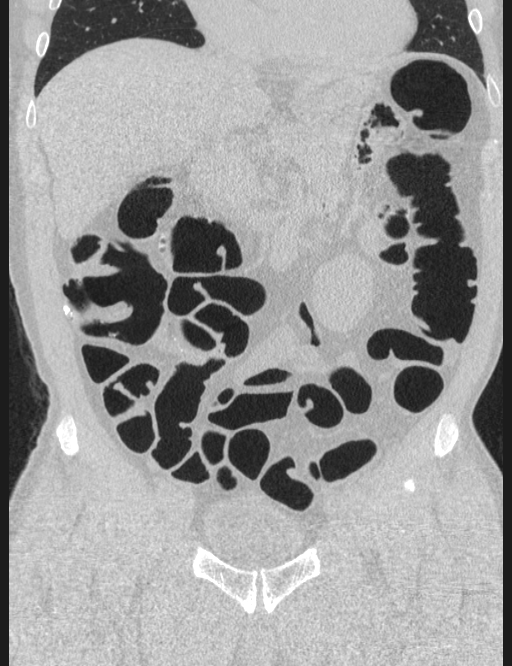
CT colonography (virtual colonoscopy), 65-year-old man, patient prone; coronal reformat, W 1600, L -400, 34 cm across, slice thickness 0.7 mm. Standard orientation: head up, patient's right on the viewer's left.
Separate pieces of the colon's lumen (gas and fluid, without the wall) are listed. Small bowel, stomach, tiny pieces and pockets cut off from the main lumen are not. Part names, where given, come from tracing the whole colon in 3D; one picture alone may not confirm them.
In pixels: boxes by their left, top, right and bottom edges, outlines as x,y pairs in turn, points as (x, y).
12 separate pieces of colon lumen.
Cecum near the ascending colon, on the patient's right, at outline (109,244,122,253,127,251,121,244,126,244,143,255,166,283,159,302,163,310,158,324,143,342,119,339,118,330,94,335,84,329,130,318,134,310,130,302,122,299,103,306,87,298,82,307,64,292,64,285,68,287,71,279,80,289,86,277,108,277,122,271,120,266,104,263): 2.7 cm wide, no fluid. Cecum-ascending junction, on the patient's right, at outline (85,236,97,237,98,239,96,243,98,244,98,247,85,259,81,259,77,262,73,256,72,251): 1.1 cm wide, gas only. Transverse colon near the hepatic flexure, on the patient's right, at outline (147,179,150,180,145,188,160,190,165,188,171,191,170,204,166,209,164,208,162,215,155,219,156,225,152,234,130,236,120,228,118,213,127,196,134,190,143,189): 2.5 cm wide, no fluid. Transverse colon, on the patient's right, at (l=172, t=217, r=240, b=271): 2.9 cm wide, gas-filled, no fluid. Sigmoid colon, on the patient's right, at (l=202, t=432, r=224, b=463): 1.3 cm wide, gas only. Sigmoid colon, near the midline, at (l=218, t=468, r=235, b=488): 0.7 cm wide, no fluid. Sigmoid colon, near the midline, at outline (287,458,292,460,293,466,286,467,285,474,292,481,304,484,312,495,308,504,303,508,289,506,282,500,273,498,261,487,261,481,270,468): 1.8 cm wide, gas-filled, no fluid. Sigmoid colon, on the patient's left, at outline (358,441,369,441,373,444,374,452,369,459,342,477,326,480,320,465,323,456,343,444): 1.9 cm wide, gas only. Transverse colon, on the patient's left, at (l=387, t=216, r=408, b=236): 1.2 cm wide, filled with gas. Descending colon, on the patient's left, at outline (402,154,420,159,424,155,438,155,448,165,448,180,443,184,449,188,457,210,453,216,461,231,457,245,468,248,475,259,475,277,465,281,467,287,475,287,469,300,473,310,461,341,453,336,437,339,426,334,423,330,431,332,430,325,412,310,414,297,419,293,414,288,418,284,414,275,422,271,414,263,418,249,433,246,441,238,418,231,423,223,414,222,420,210,412,203,415,195,401,193,399,184,392,180,389,161): 3.5 cm wide, gas-filled, no fluid. Splenic flexure, on the patient's left, at (l=391, t=60, r=470, b=131): 3.4 cm wide, gas-filled, no fluid. Sigmoid-descending junction, on the patient's left, at (l=394, t=366, r=442, b=411): 2.7 cm wide, gas only.